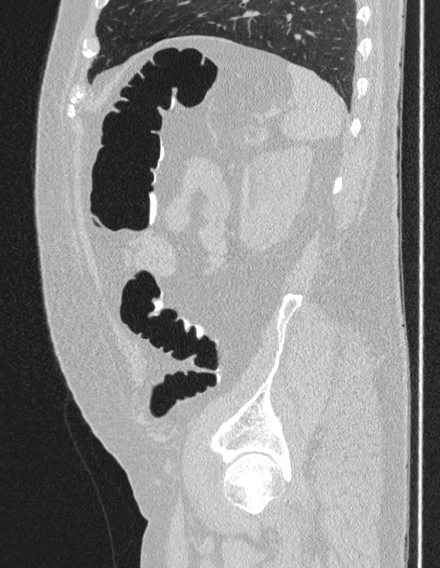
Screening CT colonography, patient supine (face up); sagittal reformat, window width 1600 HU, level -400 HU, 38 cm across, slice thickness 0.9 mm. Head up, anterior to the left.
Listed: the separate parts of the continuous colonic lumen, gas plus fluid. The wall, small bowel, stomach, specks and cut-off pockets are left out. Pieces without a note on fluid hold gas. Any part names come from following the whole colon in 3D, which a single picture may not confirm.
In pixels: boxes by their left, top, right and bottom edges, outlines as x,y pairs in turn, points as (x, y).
The plane lies 10 cm left of the midline. The open lumen of the colon shows in 3 places.
Colonic loop at outline (171,47,179,52,187,48,198,51,200,65,207,59,216,67,215,77,194,105,178,100,178,88,173,86,167,109,156,106,160,127,149,130,159,141,156,165,149,168,152,189,148,192,155,197,153,221,141,229,126,226,113,230,91,210,93,168,105,145,103,123,111,112,121,112,115,105,118,101,129,100,121,91,132,87,129,82,135,74,143,80,143,66,148,61,156,65,155,53): 5.2 cm wide, a little fluid, tagged bright, near 850 HU, up to 7 mm deep, fluid at (l=148, t=193, r=155, b=224). Colonic loop at outline (143,271,153,278,159,291,150,302,160,299,162,302,159,309,149,311,146,317,157,318,166,309,174,311,176,317,172,320,181,320,186,333,193,327,198,341,205,336,214,343,214,369,197,365,197,353,181,359,174,357,172,349,164,351,163,345,152,344,149,337,143,337,141,331,135,332,123,321,121,305,124,288,129,280,136,279,136,275): 2.5 cm wide, under 5% fluid, tagged (910 HU), up to 9 mm deep, fluid at (l=152, t=299, r=162, b=310). Colonic loop at outline (177,372,182,372,185,376,188,372,218,373,220,379,218,383,213,385,206,384,202,391,197,390,191,396,186,395,183,398,176,398,164,413,156,416,151,410,154,388,164,383,166,375,172,376): 2.1 cm wide, under 5% fluid, tagged bright, near 330 HU, up to 6 mm deep, fluid at (l=214, t=373, r=220, b=383).